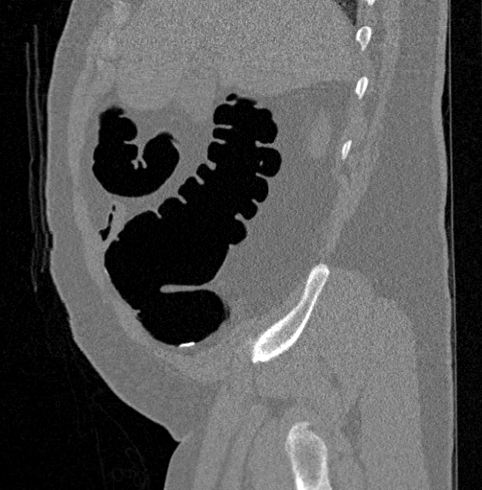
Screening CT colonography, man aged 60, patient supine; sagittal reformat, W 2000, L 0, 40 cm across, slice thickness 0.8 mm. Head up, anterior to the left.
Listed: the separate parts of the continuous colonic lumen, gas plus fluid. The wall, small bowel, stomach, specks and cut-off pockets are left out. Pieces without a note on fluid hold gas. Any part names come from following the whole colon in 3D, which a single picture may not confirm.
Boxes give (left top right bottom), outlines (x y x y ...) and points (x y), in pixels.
The plane lies 11 cm right of the midline. The open lumen of the colon shows in 2 places.
Transverse colon near the hepatic flexure at outline (112 108 121 109 122 113 117 116 128 119 135 127 134 137 122 141 137 148 135 157 130 160 135 170 139 161 143 169 147 167 143 154 150 140 162 133 172 137 169 141 178 153 177 162 164 181 147 194 123 196 110 192 94 174 101 115): 3.1 cm wide. Stretch from the ascending colon to the cecum at outline (231 94 270 112 275 136 254 145 278 152 280 163 275 174 254 174 265 180 266 196 250 199 256 211 249 219 240 212 233 216 245 236 227 245 213 277 199 285 160 286 163 293 214 292 224 311 205 337 167 343 151 334 141 311 116 289 105 254 136 216 151 211 161 219 158 210 167 198 185 204 178 191 189 177 205 183 198 168 205 164 213 171 217 165 208 157 209 146 226 143 213 130 233 127 214 122 219 105 238 102 227 100): 6.3 cm wide, gas-filled; some tagged residue lies along the wall.